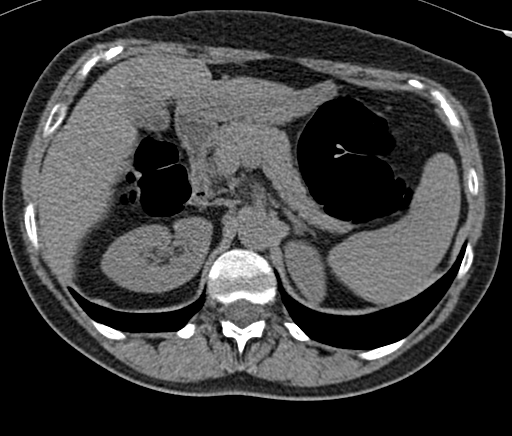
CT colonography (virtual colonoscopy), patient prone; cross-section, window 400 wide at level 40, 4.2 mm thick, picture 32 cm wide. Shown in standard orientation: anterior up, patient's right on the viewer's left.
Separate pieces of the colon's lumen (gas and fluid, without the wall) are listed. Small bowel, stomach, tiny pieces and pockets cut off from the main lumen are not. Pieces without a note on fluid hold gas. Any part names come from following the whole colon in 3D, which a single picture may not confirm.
Pixels: a box is [left, top, right, bottom], an outline [x, y, x, y, ...], a point [x, y].
Level: about 13 cm above the iliac crests. 3 separate pieces of colon lumen.
| Part | Side | Place | Width |
| --- | --- | --- | --- |
| right colic (hepatic) flexure | on the patient's right | [136, 141, 176, 172] | 1.5 cm |
| right colic (hepatic) flexure | on the patient's right | [141, 166, 189, 214] | 1.9 cm |
| descending colon running into the left colic (splenic) flexure | on the patient's left | outline [340, 99, 352, 100, 372, 114, 368, 127, 384, 135, 370, 152, 350, 150, 335, 141, 334, 148, 341, 151, 334, 152, 331, 158, 373, 157, 391, 172, 381, 186, 382, 193, 392, 183, 398, 181, 403, 186, 395, 207, 359, 220, 355, 215, 347, 218, 327, 211, 330, 200, 320, 202, 312, 194, 299, 159, 300, 140, 309, 123, 322, 106, 332, 101, 338, 106] | 3.5 cm |